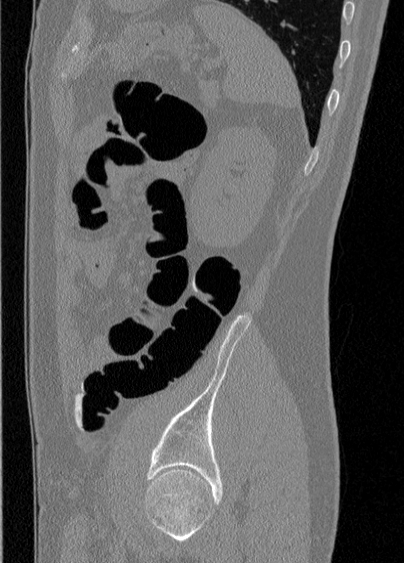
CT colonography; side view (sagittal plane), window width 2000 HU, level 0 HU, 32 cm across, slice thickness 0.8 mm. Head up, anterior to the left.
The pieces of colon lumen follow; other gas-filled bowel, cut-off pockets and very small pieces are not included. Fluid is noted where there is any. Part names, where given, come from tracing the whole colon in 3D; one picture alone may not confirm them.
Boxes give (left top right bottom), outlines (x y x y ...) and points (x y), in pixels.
Patient prone (lying on the front): fluid settles along the front wall.
The plane lies 9 cm left of the midline. 3 separate pieces of colon lumen.
1. Sigmoid colon near the descending colon: outline (191 297 220 320 190 368 152 393 125 397 115 389 116 405 105 406 108 413 95 414 103 419 101 426 81 430 74 416 75 400 85 390 89 375 95 372 103 376 105 365 127 360 136 361 143 370 142 355 149 360 154 358 149 348 167 329 176 329 171 323 174 315 188 308 186 302); 3.3 cm wide; 5% of it is fluid, tagged bright, near 530 HU, up to 10 mm deep, fluid at (74 391 86 430).
2. Transverse colon: outline (125 81 132 82 126 96 138 82 146 82 161 90 153 99 156 102 163 94 168 94 191 105 202 116 206 127 202 140 174 158 152 158 140 143 147 134 139 131 133 137 116 109 114 92 119 83); 4.2 cm wide.
3. Descending colon: (196 257 239 314); 2.8 cm wide; gas, with bright residue at its wall.